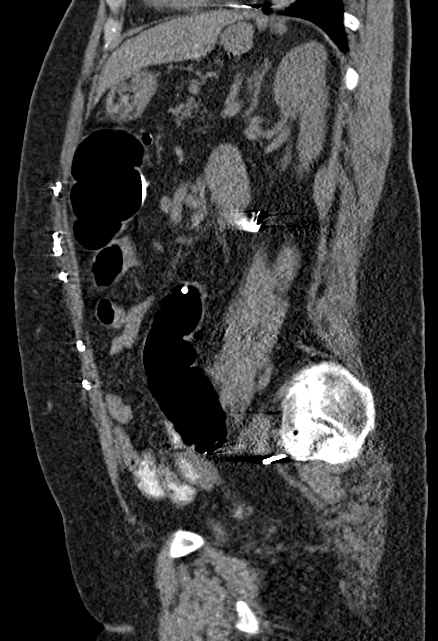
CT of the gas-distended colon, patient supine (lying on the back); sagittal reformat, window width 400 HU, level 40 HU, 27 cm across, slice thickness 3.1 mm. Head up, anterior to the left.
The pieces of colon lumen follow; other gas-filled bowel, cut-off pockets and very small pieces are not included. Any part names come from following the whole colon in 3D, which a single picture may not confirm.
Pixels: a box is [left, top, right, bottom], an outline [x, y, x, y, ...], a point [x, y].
The plane lies 4 cm left of the midline. Colon lumen: 2 pieces.
| Part | Place | Width | Content |
| --- | --- | --- | --- |
| colonic loop | [72, 132, 145, 247] | 3.9 cm | under 5% fluid, tagged (720 HU), up to 4 mm deep, fluid at [139, 175, 145, 201] |
| colonic loop | outline [177, 288, 184, 296, 193, 293, 198, 305, 194, 324, 179, 339, 194, 352, 194, 359, 186, 367, 196, 368, 210, 386, 222, 417, 219, 424, 225, 432, 203, 452, 206, 444, 197, 449, 197, 440, 188, 442, 164, 410, 150, 387, 145, 364, 151, 330, 165, 309, 166, 299, 174, 296] | 3.2 cm | no fluid |